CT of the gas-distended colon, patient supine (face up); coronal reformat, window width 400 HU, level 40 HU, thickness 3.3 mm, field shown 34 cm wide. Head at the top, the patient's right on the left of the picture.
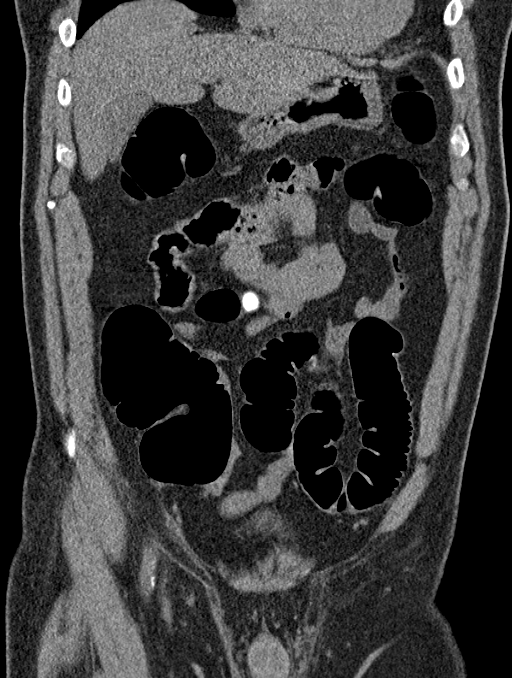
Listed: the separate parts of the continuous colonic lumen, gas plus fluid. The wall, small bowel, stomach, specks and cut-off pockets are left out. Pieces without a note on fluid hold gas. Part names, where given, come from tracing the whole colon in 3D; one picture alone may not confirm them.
Boxes give (left top right bottom), outlines (x y x y ...) and points (x y), in pixels.
9 separate pieces of colon lumen.
1. Stretch from the ascending colon to the cecum, on the patient's right: (103 307 230 482); 4.9 cm wide.
2. Right colic (hepatic) flexure, on the patient's right: outline (164 108 183 111 194 120 211 148 212 160 206 171 192 175 187 164 189 152 182 151 177 157 182 172 180 180 170 184 167 192 151 194 126 168 123 158 129 141 141 135 137 131 139 126); 3.3 cm wide.
3. Ascending colon near the right colic (hepatic) flexure, on the patient's right: (124 178 141 195); 0.5 cm wide.
4. Transverse colon, near the midline: (198 290 238 319); 1.9 cm wide.
5. Sigmoid colon, near the midline: outline (287 336 309 338 313 347 299 365 290 359 291 370 284 371 294 384 294 395 287 399 292 406 283 408 292 414 288 440 279 448 262 448 255 445 243 429 242 409 255 403 247 398 242 387 242 372 253 360 268 361 263 353 269 351 269 344 274 341 285 344); 3.0 cm wide.
6. Sigmoid colon, on the patient's left: outline (325 394 333 402 338 429 336 435 329 435 320 447 322 450 332 447 335 450 334 458 331 463 316 467 310 476 320 477 331 468 338 472 341 486 326 507 305 486 295 460 297 429 309 415 329 411 316 404); 2.0 cm wide.
7. Transverse colon, on the patient's left: outline (378 158 402 161 416 172 414 180 425 185 429 204 420 214 419 221 406 223 386 216 378 209 376 202 383 206 385 200 377 178 368 195 356 195 349 190 346 181 348 173); 2.7 cm wide.
8. Sigmoid colon near the descending colon, on the patient's left: outline (370 318 380 320 400 338 400 347 388 353 405 394 403 399 410 408 405 412 410 429 406 430 407 449 402 452 404 467 397 471 398 476 392 477 394 486 380 499 357 507 348 489 355 473 370 488 377 488 369 474 360 469 359 455 366 450 376 458 383 457 378 449 364 443 366 432 378 434 380 428 374 424 364 427 360 418 360 405 368 399 357 394 350 351 355 326); 2.8 cm wide.
9. Transverse colon near the splenic flexure, on the patient's left: (394 94 432 141); 2.3 cm wide.